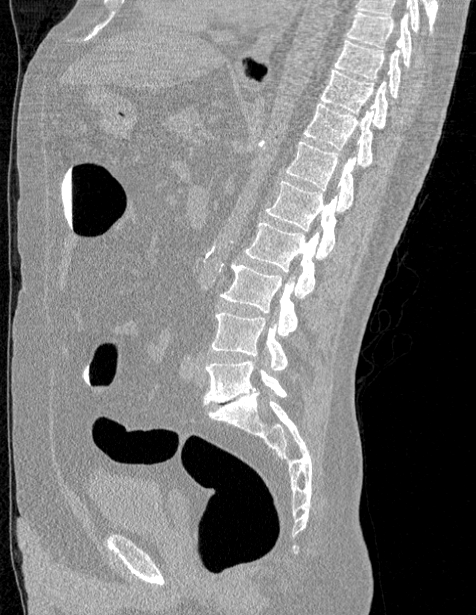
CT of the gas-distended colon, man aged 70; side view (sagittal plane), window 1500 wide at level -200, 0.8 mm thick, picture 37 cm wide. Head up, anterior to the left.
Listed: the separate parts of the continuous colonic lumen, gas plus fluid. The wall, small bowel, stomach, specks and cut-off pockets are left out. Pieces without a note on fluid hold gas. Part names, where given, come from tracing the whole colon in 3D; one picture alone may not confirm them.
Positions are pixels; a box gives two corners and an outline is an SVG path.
The fluid lies against the anterior wall of the bowel, so the patient is prone (lying on the front).
The plane lies 1 cm left of the midline. 4 separate pieces of colon lumen.
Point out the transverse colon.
x1=61 y1=164 x2=125 y2=235, 4.6 cm wide, about 15% fluid, contrast-tagged, about 960 HU, up to 10 mm deep, fluid at x1=61 y1=170 x2=73 y2=223.
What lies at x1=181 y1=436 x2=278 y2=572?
Rectum, 5.8 cm wide, a trace of fluid.
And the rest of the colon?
Sigmoid colon, x1=84 y1=344 x2=116 y2=385, 2.1 cm wide, 10% of it is fluid, tagged (710 HU), up to 5 mm deep, fluid at x1=84 y1=363 x2=90 y2=385.
Sigmoid colon near the rectum, x1=93 y1=418 x2=177 y2=464, 2.6 cm wide.